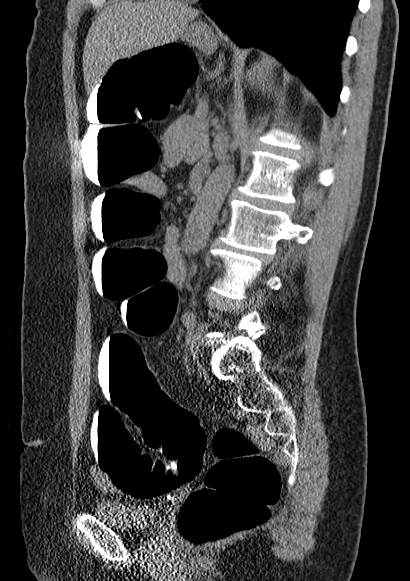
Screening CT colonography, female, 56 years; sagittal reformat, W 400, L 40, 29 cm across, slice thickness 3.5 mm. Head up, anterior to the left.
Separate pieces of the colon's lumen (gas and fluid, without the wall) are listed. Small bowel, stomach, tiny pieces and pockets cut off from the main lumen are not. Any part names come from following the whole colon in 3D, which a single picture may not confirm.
Positions are pixels; a box gives two corners and an outline is an SVG path.
Patient prone (face down): fluid settles along the front wall.
The plane lies 3 cm left of the midline. 8 separate pieces of colon lumen.
Transverse colon at outline M168 44L183 45L196 60L195 77L180 98L170 100L161 117L145 118L135 105L133 120L98 123L100 131L144 127L155 142L154 162L119 181L95 183L87 175L82 159V142L89 127L96 125L89 121L87 113L95 86L118 61H131L143 52Z: 3.9 cm wide, about 15% fluid, tagged (1100 HU), up to 14 mm deep, fluid at x1=82 y1=84 x2=101 y2=184. Transverse colon at x1=91 y1=190 x2=158 y2=240: 3.0 cm wide, 20% of it is fluid, tagged bright, near 1060 HU, up to 11 mm deep, fluid at x1=91 y1=193 x2=105 y2=240. Sigmoid colon at outline M103 408L117 415L123 430L139 450L138 458L145 456L150 460L148 475L154 473L159 463L163 478H168L169 471L176 482L174 487L152 496H139L135 492L133 495L118 486L111 475L97 465L91 433L95 414Z: 2.9 cm wide, 10% of it is fluid, tagged bright, near 920 HU, up to 7 mm deep, fluid at x1=91 y1=413 x2=100 y2=466. Transverse colon at x1=92 y1=248 x2=165 y2=298: 3.0 cm wide, fluid fills about 15%, tagged (850 HU), up to 11 mm deep, fluid at x1=92 y1=248 x2=106 y2=293. Sigmoid colon at outline M118 334L136 343L158 390L176 407L191 414L203 432L201 463L193 477H182L178 455H165V440L156 447L149 445L144 425L105 395L99 380V358L107 338Z: 3.4 cm wide, fluid fills about 10%, tagged (1400 HU), up to 9 mm deep, fluid at x1=99 y1=338 x2=111 y2=398. Sigmoid colon at x1=122 y1=284 x2=176 y2=333: 2.9 cm wide, about 5% fluid, tagged bright, near 900 HU, up to 6 mm deep, fluid at x1=122 y1=301 x2=129 y2=320. Rectum near the sigmoid colon at x1=180 y1=457 x2=278 y2=540: 3.5 cm wide, no fluid. Rectosigmoid region at x1=215 y1=432 x2=253 y2=456: 1.6 cm wide, no fluid.